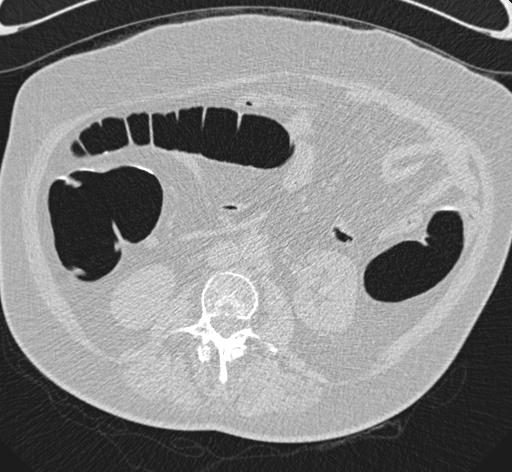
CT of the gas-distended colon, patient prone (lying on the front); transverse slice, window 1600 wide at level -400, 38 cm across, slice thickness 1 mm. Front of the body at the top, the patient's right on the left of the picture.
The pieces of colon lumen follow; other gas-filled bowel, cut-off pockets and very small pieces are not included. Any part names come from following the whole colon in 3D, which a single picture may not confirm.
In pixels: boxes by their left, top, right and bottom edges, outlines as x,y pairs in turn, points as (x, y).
The slice lies about 4 cm above the top of the iliac crests. 6 separate pieces of colon lumen.
1. Colon, on the patient's right: (l=49, t=165, r=161, b=280); 4.4 cm wide; gas-filled; some tagged residue lies along the wall.
2. Colon, on the patient's right: (l=72, t=142, r=84, b=155); 0.6 cm wide; no fluid.
3. Colon, on the patient's right: (l=80, t=118, r=127, b=154); 2.1 cm wide; filled with gas.
4. Colon, on the patient's right: (l=127, t=113, r=149, b=144); 1.4 cm wide; gas only.
5. Colon, across the midline: (l=152, t=107, r=293, b=167); 3.6 cm wide; gas-filled, no fluid.
6. Colon, on the patient's left: outline (446,206,456,208,462,228,462,246,452,267,434,285,415,295,397,301,374,298,367,291,364,278,371,261,402,242,415,241,428,246,428,225,440,208); 4.0 cm wide; a little fluid, contrast-tagged, about 350 HU, up to 4 mm deep, fluid at (l=440, t=206, r=456, b=211).